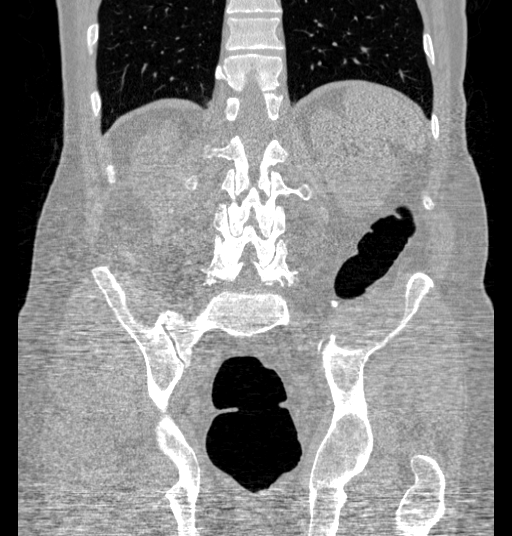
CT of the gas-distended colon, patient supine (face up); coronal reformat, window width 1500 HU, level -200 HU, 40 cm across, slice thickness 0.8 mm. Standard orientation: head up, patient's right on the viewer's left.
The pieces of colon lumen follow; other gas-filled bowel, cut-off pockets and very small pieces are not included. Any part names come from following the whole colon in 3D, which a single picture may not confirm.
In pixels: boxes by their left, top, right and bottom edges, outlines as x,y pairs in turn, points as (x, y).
Colon lumen: 2 pieces.
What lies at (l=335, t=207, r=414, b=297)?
Descending colon near the sigmoid colon, 2.8 cm wide, gas only.
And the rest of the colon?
Rectum near the sigmoid colon, near the midline, (l=206, t=357, r=301, b=491), 5.9 cm wide, gas-filled; some tagged residue lies along the wall.